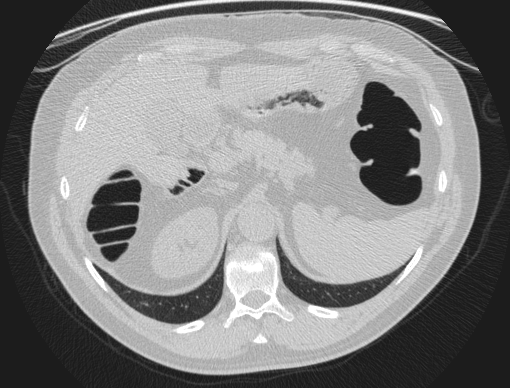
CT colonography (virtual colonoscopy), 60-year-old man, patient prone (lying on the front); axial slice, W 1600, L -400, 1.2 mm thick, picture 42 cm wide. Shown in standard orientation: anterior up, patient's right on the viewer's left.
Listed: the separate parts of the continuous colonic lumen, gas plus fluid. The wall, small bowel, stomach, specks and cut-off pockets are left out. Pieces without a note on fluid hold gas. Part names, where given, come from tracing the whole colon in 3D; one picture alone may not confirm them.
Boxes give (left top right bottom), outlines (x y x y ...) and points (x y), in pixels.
Level: about 16 cm above the iliac crests. Colon lumen: 5 pieces.
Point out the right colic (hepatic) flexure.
On the patient's right, (87 180 140 230), 2.0 cm wide; on the patient's right, outline (130 227 135 228 132 235 128 238 118 240 116 239 100 243 97 242 94 237 95 234 111 232), 0.8 cm wide; right colic (hepatic) flexure running into the ascending colon, on the patient's right, outline (123 243 126 243 126 247 115 259 109 260 102 252 101 249 103 247), 1.1 cm wide; on the patient's right, (110 171 131 178), 0.5 cm wide.
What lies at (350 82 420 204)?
Splenic flexure, 3.7 cm wide.